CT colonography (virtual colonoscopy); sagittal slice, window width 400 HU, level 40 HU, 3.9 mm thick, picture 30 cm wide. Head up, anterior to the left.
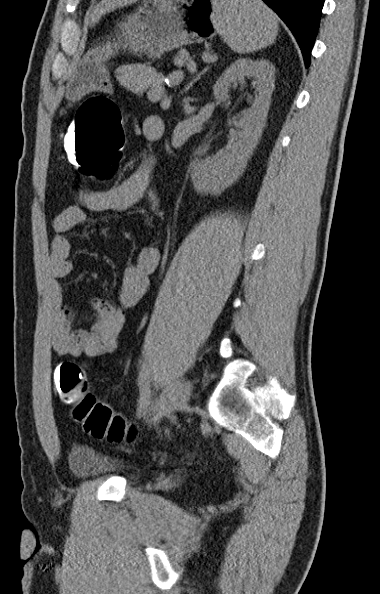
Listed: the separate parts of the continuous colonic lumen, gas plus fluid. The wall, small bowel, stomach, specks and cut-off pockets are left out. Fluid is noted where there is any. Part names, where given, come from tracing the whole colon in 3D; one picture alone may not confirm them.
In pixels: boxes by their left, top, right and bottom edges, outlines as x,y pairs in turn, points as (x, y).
The fluid lies against the front wall of the bowel, so the patient is prone (lying on the front).
The plane lies 5 cm left of the midline. Colon lumen: 5 pieces.
Sigmoid colon at (l=55, t=364, r=78, b=392): 1.7 cm wide, about 30% fluid, tagged (1040 HU), up to 7 mm deep, fluid at (l=55, t=367, r=63, b=392). Transverse colon at (l=65, t=98, r=123, b=174): 4.0 cm wide, 10% of it is fluid, tagged bright, near 940 HU, up to 13 mm deep, fluid at (l=65, t=121, r=81, b=165). Sigmoid colon at (l=75, t=396, r=94, b=418): 0.8 cm wide. Sigmoid colon at outline (98,405,100,405,102,408,106,408,109,411,109,416,104,425,105,426,101,436,95,435,93,433,94,428,92,426,89,427,87,430,85,426,87,420): 1.4 cm wide. Sigmoid colon at (l=109, t=417, r=123, b=439): 1.0 cm wide.